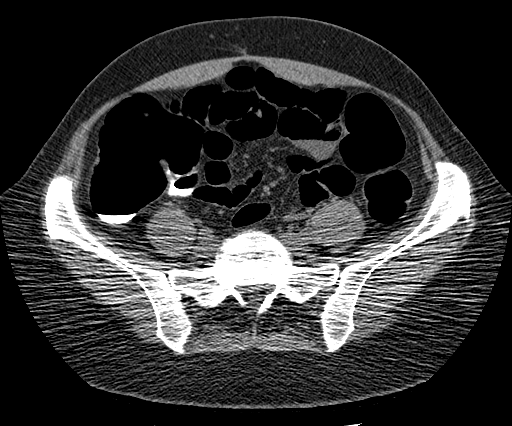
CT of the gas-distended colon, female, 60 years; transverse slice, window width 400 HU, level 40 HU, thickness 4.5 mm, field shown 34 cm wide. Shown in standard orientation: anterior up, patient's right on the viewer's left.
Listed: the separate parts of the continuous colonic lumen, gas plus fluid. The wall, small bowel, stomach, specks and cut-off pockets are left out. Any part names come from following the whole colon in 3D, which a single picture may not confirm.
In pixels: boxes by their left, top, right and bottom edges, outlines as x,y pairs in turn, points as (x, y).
Patient supine: fluid settles along the posterior wall.
Height: about 4 cm below the top of the iliac crests. The open lumen of the colon shows in 4 places.
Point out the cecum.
Cecum near the ascending colon, on the patient's right, outline (126,99,132,101,143,119,160,111,191,122,200,129,201,139,195,160,183,172,177,172,166,156,159,157,156,167,165,181,161,191,127,220,113,222,101,218,94,209,92,182,103,159,102,131,107,134,111,130,106,118,115,108,124,116,122,102), 4.0 cm wide, under 5% fluid, contrast-tagged, about 960 HU, up to 7 mm deep, fluid at (l=98, t=212, r=133, b=222); on the patient's right, (l=139, t=96, r=158, b=110), 0.8 cm wide, filled with gas.
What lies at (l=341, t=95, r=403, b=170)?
Transverse colon, 3.5 cm wide, gas only.
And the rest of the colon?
Sigmoid-descending junction, on the patient's left, (l=366, t=172, r=410, b=221), 2.3 cm wide, filled with gas.
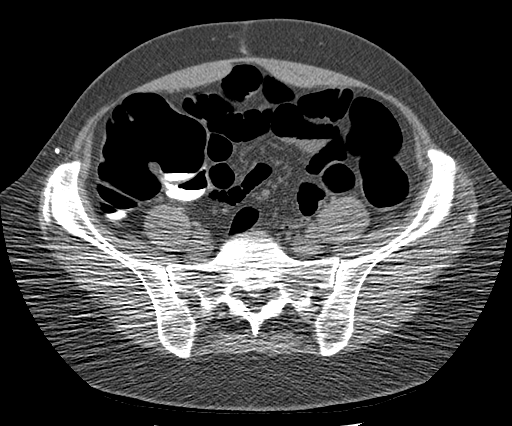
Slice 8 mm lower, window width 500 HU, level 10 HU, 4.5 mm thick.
Colon lumen: 4 pieces.
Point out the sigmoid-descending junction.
On the patient's left, (l=362, t=161, r=406, b=206), 2.8 cm wide, gas-filled, no fluid.
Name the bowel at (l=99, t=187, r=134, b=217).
Cecum-ascending junction, 0.8 cm wide, fluid fills about 25%, contrast-tagged, about 1020 HU, up to 7 mm deep, fluid at (l=107, t=207, r=124, b=217).
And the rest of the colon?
Cecum, on the patient's right, outline (137,94,158,96,173,112,195,121,204,132,202,160,190,176,169,180,157,160,144,162,159,185,148,198,138,197,99,173,100,165,108,162,104,148,108,125,116,123,114,111,119,107,128,123,135,122,137,117,124,101), 3.6 cm wide, under 5% fluid, tagged (1080 HU), up to 7 mm deep, fluid at (l=166, t=171, r=191, b=180).
Transverse colon, on the patient's left, (l=349, t=99, r=400, b=153), 2.9 cm wide, no fluid.
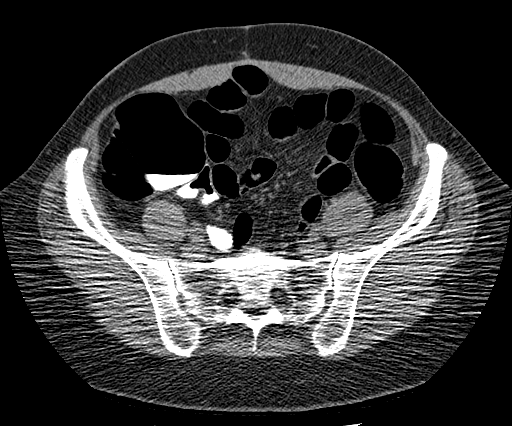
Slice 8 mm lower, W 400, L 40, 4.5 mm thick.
4 separate pieces of colon lumen.
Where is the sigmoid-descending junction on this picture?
On the patient's left, (l=355, t=147, r=401, b=199), 2.7 cm wide, gas-filled, no fluid.
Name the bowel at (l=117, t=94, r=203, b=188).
Cecum, 4.3 cm wide, fluid fills about 10%, contrast-tagged, about 1100 HU, up to 11 mm deep, fluid at (l=149, t=172, r=194, b=188).
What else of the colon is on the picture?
Cecum near the ascending colon, on the patient's right, outline (113,141,129,158,140,177,141,183,149,189,148,193,128,198,119,195,107,186,106,176,113,178,115,181,124,181,121,174,106,168,104,165,104,154,107,148,113,145), 1.5 cm wide, gas-filled, no fluid.
Transverse colon, on the patient's left, (l=364, t=107, r=392, b=140), 1.6 cm wide, no fluid.